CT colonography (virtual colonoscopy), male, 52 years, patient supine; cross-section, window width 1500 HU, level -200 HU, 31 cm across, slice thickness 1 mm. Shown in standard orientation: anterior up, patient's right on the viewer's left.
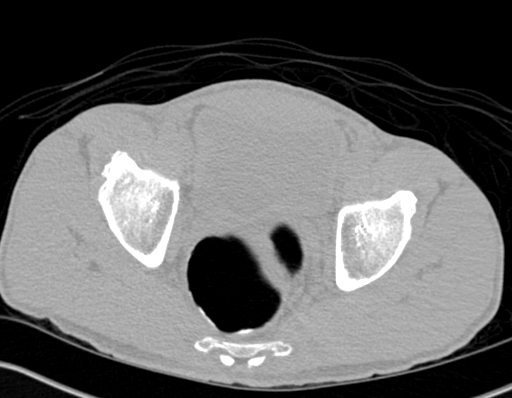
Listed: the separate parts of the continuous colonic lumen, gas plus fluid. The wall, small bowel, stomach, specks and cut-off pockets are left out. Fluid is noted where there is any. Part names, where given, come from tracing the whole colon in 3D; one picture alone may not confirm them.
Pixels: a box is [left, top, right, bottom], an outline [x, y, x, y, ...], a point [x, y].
Height: about 11 cm below the top of the iliac crests. The open lumen of the colon shows in 2 places.
1. Rectum near the sigmoid colon, near the midline: [188, 237, 278, 333]; 4.2 cm wide; under 5% fluid, tagged bright, near 380 HU, up to 4 mm deep, fluid at [238, 328, 254, 333].
2. Rectosigmoid region: outline [280, 228, 286, 228, 296, 238, 301, 255, 299, 264, 296, 266, 296, 268, 288, 267, 287, 263, 281, 257, 280, 252, 273, 240, 273, 235]; 1.3 cm wide.
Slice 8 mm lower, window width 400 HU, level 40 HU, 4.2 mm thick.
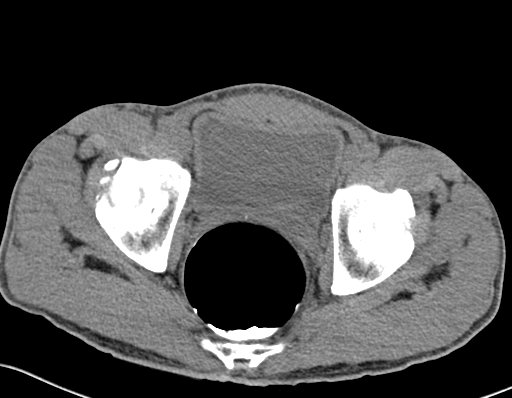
Colon lumen: one piece.
1. Rectum, across the midline: [186, 225, 302, 338]; 6.6 cm wide; fluid fills about 5%, contrast-tagged, about 950 HU, up to 10 mm deep, fluid at [207, 322, 278, 338].
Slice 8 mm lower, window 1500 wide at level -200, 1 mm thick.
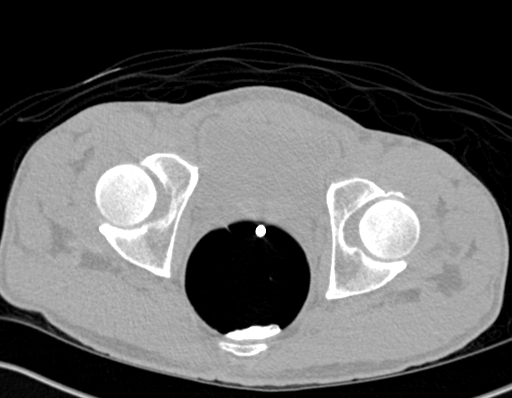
One piece of colon lumen.
1. Rectum, across the midline: [185, 221, 309, 338]; 6.2 cm wide; about 5% fluid, tagged (1120 HU), up to 10 mm deep, fluid at [225, 323, 283, 338].